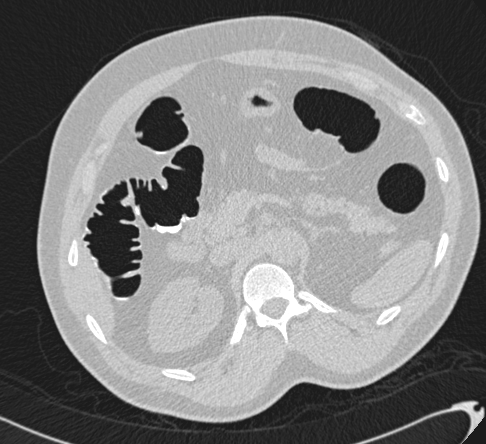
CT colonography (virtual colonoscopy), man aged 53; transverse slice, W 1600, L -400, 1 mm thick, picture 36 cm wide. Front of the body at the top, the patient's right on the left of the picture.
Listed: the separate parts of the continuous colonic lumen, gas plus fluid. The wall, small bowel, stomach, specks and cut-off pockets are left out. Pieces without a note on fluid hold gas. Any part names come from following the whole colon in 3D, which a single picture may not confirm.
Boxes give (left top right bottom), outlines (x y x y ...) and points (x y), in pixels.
Patient supine (face up): fluid settles along the back wall.
Height: about 13 cm above the top of the iliac crests. Colon lumen: 6 pieces.
Right colic (hepatic) flexure, on the patient's right, at outline (121 182 125 182 127 193 119 203 123 207 130 207 134 218 121 218 118 222 137 228 138 235 130 239 139 244 130 246 128 250 139 250 141 257 130 261 138 263 137 268 113 277 99 266 98 258 88 246 90 242 84 238 92 233 88 227 90 218 94 217 94 213 99 216 103 214 97 205 104 204 103 197): 3.0 cm wide, gas-filled; some tagged residue lies along the wall. Right colic (hepatic) flexure, on the patient's right, at (112 275 139 300): 1.4 cm wide, fluid fills about 10%, contrast-tagged, about 370 HU, up to 4 mm deep, fluid at (116 296 127 300). Transverse colon near the right colic (hepatic) flexure, on the patient's right, at outline (187 146 197 147 202 154 200 188 195 197 197 212 175 232 159 231 143 217 140 204 136 204 130 179 135 180 137 189 141 180 143 187 147 182 147 190 151 192 154 179 163 191 166 190 169 184 162 173 163 169 168 167 183 171 185 169 172 160 177 152): 3.1 cm wide, about 5% fluid, tagged bright, near 1000 HU, fluid at (153 214 192 232). Transverse colon, on the patient's right, at (136 97 187 154): 3.0 cm wide. Transverse colon near the splenic flexure, on the patient's left, at outline (313 87 343 93 368 105 379 123 375 138 363 149 349 151 339 141 339 134 326 132 319 127 306 127 294 109 294 101 300 91): 3.1 cm wide. Descending colon near the splenic flexure, on the patient's left, at (378 164 424 212): 3.4 cm wide.